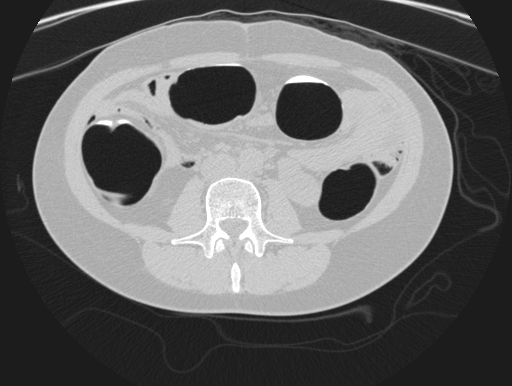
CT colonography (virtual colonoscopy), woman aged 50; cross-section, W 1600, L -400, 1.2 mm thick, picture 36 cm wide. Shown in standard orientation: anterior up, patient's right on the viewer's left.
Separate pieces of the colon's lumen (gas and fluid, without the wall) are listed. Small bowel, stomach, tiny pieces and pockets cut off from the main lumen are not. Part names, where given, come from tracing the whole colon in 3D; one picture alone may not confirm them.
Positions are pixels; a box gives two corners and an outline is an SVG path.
The fluid lies against the anterior wall of the bowel, so the patient is prone (lying on the front).
The slice lies about 4 cm above the iliac crests. 4 separate pieces of colon lumen.
1. Ascending colon, on the patient's right: x1=82 y1=120 x2=160 y2=204; 4.6 cm wide; 5% of it is fluid, tagged bright, near 480 HU, up to 7 mm deep, fluid at x1=96 y1=120 x2=128 y2=129.
2. Transverse colon, near the midline: x1=170 y1=62 x2=254 y2=123; 4.0 cm wide; under 5% fluid, tagged bright, near 270 HU, up to 3 mm deep, fluid at x1=223 y1=62 x2=239 y2=66.
3. Transverse colon, on the patient's left: x1=276 y1=76 x2=341 y2=139; 4.2 cm wide; 5% of it is fluid, tagged bright, near 1170 HU, up to 6 mm deep, fluid at x1=287 y1=76 x2=324 y2=84.
4. Descending colon, on the patient's left: x1=319 y1=164 x2=374 y2=219; 3.2 cm wide; filled with gas.